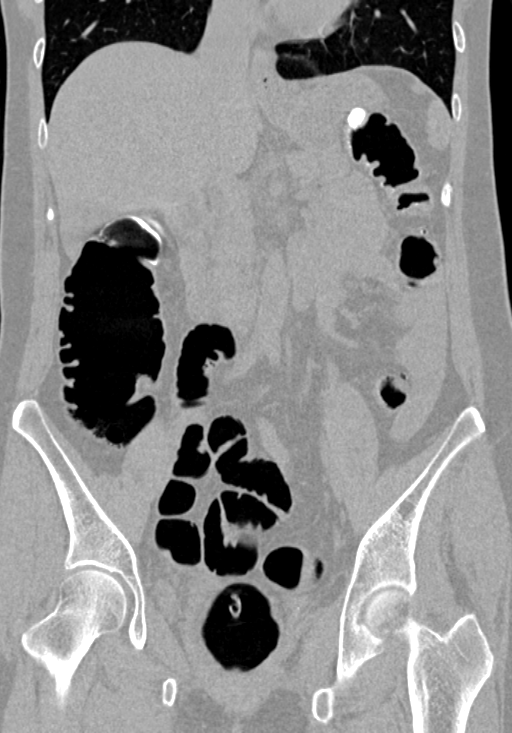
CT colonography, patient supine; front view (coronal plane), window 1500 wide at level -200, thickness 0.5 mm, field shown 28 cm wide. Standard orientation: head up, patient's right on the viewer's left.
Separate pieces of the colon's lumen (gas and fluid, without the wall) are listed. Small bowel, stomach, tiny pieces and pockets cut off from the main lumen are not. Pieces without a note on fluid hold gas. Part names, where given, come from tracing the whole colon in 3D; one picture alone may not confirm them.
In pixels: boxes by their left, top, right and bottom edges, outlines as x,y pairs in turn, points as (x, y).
7 separate pieces of colon lumen.
Cecum near the ascending colon, on the patient's right, at (l=59, t=217, r=164, b=444): 4.7 cm wide, almost all gas. Rectum, near the midline, at (l=204, t=584, r=277, b=669): 3.7 cm wide. Sigmoid colon, near the midline, at (l=264, t=547, r=301, b=587): 1.9 cm wide. Descending colon near the splenic flexure, on the patient's left, at outline (353,110,366,113,359,129,364,128,372,114,384,117,385,126,394,124,412,151,412,169,417,171,415,177,391,185,385,183,386,176,374,175,375,168,380,166,377,158,370,161,365,153,361,153,359,158,354,157,352,140,353,133,357,130,351,129,348,123,349,114): 1.9 cm wide, fluid fills about 10%, contrast-tagged, about 1040 HU, fluid at (l=348, t=110, r=366, b=128). Sigmoid-descending junction, on the patient's left, at (l=381, t=385, r=404, b=407): 0.8 cm wide. Descending colon, on the patient's left, at (l=398, t=195, r=427, b=208): 0.6 cm wide. Descending colon, on the patient's left, at (l=400, t=237, r=435, b=277): 1.7 cm wide.